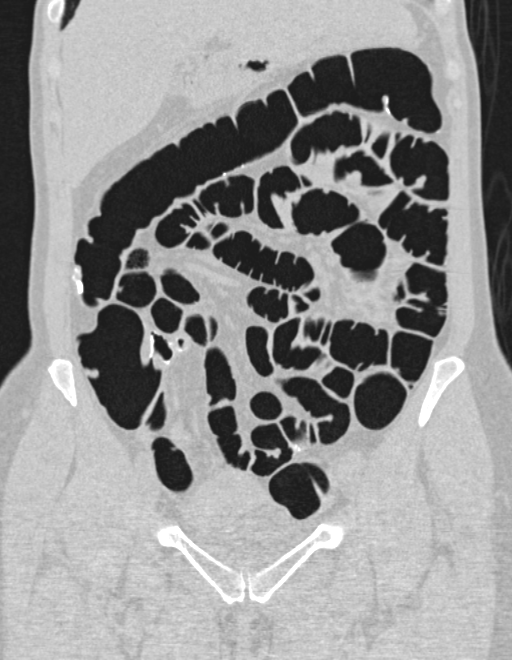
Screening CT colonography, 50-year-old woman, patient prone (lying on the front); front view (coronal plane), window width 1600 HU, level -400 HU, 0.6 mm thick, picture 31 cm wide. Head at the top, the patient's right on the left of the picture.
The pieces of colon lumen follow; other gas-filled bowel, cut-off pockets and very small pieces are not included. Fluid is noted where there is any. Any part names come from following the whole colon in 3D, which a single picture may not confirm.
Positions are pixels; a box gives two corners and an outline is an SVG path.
Colon lumen: 6 pieces.
1. Transverse colon, on the patient's right: outline M277 90L285 93L296 118L281 143L196 184L192 192L175 196L145 227L136 228L130 243L118 254L119 268L108 297L96 296L95 304H88L83 296L82 266L75 255L80 240L94 243L89 224L102 215L103 198L112 186L166 146L179 148L182 138L206 124L215 126L220 118L229 117L237 129V117L245 104L260 100L267 106V97Z; 3.1 cm wide; gas, with bright residue at its wall.
2. Cecum, on the patient's right: outline M110 305L125 307L137 315L142 327L140 364L146 367L151 361L152 368L160 373L138 425L131 429L119 425L102 404L89 378H98L100 371L84 366L79 353V337L97 328L100 311Z; 3.2 cm wide.
3. Cecum, on the patient's right: x1=148 y1=394 x2=164 y2=427; 0.8 cm wide.
4. Sigmoid colon, on the patient's left: outline M304 463L317 467L325 476L327 483L323 490L312 475L308 476L319 505L305 517L297 518L287 506L276 501L271 494L269 484L273 476L284 468L291 464L301 466Z; 2.3 cm wide.
5. Left colic (splenic) flexure running into the transverse colon, on the patient's left: outline M384 48L411 53L425 65L430 96L440 116L438 128L427 132L412 127L407 116L397 119L389 107L387 93L380 98L381 109L331 101L302 115L288 88L297 76L306 72L313 81L314 65L342 56L354 85L353 53Z; 2.8 cm wide.
6. Sigmoid-descending junction, on the patient's left: x1=355 y1=374 x2=405 y2=427; 2.7 cm wide.